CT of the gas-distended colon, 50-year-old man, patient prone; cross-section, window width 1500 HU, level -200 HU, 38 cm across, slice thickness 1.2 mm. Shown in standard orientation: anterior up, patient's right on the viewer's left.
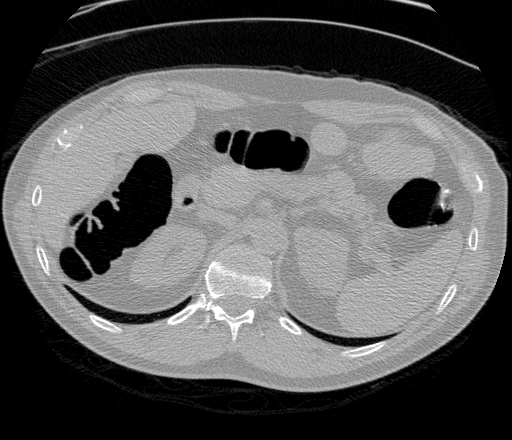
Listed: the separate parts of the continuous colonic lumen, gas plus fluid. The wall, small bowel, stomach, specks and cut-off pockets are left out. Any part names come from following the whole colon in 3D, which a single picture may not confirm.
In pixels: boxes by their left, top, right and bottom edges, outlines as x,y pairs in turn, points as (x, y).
The slice lies about 15 cm above the iliac crests. Colon lumen: 6 pieces.
Hepatic flexure, on the patient's right, at outline (66,248,73,249,74,252,83,262,82,263,85,265,84,268,89,271,91,276,84,280,78,280,72,278,64,271,66,270,62,268,60,263,60,256,61,252): 1.4 cm wide, no fluid. Transverse colon running into the hepatic flexure, on the patient's right, at outline (145,155,161,157,170,170,171,203,165,222,136,245,123,247,120,255,109,260,108,268,97,273,76,246,76,231,86,218,88,234,93,229,92,220,99,230,103,229,93,210,104,201,117,212,120,210,120,199,113,192,120,191,120,184,125,182,135,162): 3.8 cm wide, gas only. Transverse colon, near the midline, at (l=215, t=131, r=230, b=152): 1.0 cm wide, no fluid. Transverse colon, near the midline, at outline (241,130,248,132,248,134,245,141,245,147,243,150,241,163,239,163,233,159,230,154,230,150,235,133): 1.0 cm wide, filled with gas. Transverse colon, near the midline, at (l=244, t=130, r=307, b=170): 2.7 cm wide, gas only. Descending colon, on the patient's left, at (l=388, t=179, r=451, b=227): 2.9 cm wide, no fluid.